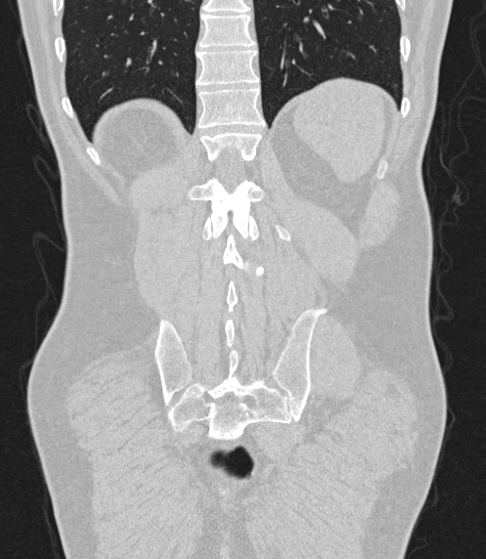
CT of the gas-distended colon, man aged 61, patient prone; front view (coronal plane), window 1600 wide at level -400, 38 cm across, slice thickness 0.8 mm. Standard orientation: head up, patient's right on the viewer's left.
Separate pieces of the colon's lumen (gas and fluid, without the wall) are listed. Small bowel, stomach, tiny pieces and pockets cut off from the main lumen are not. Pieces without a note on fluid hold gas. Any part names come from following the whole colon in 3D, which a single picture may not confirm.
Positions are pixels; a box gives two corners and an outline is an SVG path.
The open lumen of the colon shows in one place.
Rectum, near the midline, at outline M238 447L244 449L252 463L251 469L243 476L231 472L223 463L221 464L220 462L217 463L215 461V455L218 453L223 456H227Z: 1.8 cm wide.